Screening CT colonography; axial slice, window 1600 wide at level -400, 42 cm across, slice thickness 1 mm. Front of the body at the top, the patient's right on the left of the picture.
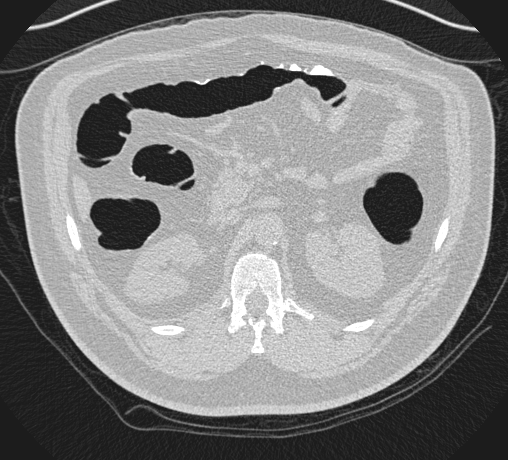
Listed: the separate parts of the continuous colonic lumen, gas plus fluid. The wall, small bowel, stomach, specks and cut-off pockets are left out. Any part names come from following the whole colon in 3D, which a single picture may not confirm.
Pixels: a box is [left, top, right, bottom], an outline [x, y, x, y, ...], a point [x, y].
Patient prone (face down): fluid settles along the front wall.
The slice lies about 12 cm above the iliac crests. 5 separate pieces of colon lumen.
1. Transverse colon, across the midline: outline [293, 64, 306, 71, 322, 66, 345, 86, 324, 99, 316, 86, 295, 77, 273, 87, 262, 100, 196, 117, 131, 106, 125, 114, 129, 132, 117, 132, 125, 138, 119, 151, 97, 158, 100, 162, 108, 161, 100, 166, 90, 166, 81, 159, 88, 158, 77, 148, 81, 119, 92, 104, 98, 104, 109, 94, 130, 105, 123, 93, 152, 85, 205, 85, 220, 78, 241, 77, 261, 65, 275, 69]; 3.3 cm wide; about 5% fluid, tagged (1450 HU), up to 9 mm deep, fluid at [279, 64, 303, 71] and [305, 66, 333, 76].
2. Ascending colon near the hepatic flexure, on the patient's right: [90, 199, 159, 249]; 3.9 cm wide; gas only.
3. Transverse colon, on the patient's right: [132, 145, 193, 184]; 2.7 cm wide; no fluid.
4. Transverse colon, on the patient's right: [180, 180, 193, 189]; 0.5 cm wide; filled with gas.
5. Descending colon, on the patient's left: [363, 173, 422, 243]; 4.5 cm wide; no fluid.